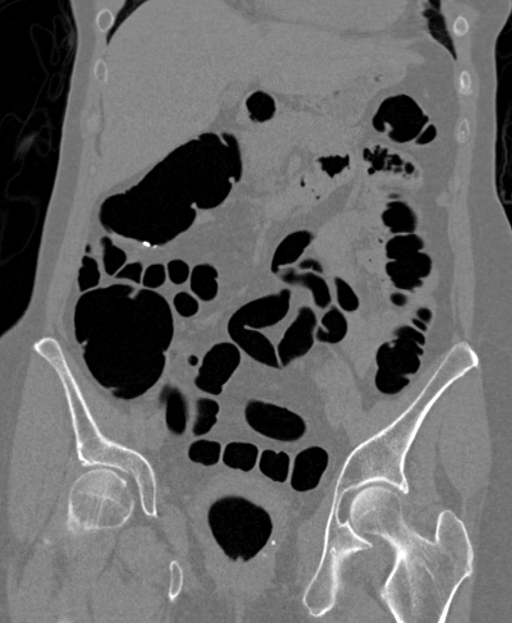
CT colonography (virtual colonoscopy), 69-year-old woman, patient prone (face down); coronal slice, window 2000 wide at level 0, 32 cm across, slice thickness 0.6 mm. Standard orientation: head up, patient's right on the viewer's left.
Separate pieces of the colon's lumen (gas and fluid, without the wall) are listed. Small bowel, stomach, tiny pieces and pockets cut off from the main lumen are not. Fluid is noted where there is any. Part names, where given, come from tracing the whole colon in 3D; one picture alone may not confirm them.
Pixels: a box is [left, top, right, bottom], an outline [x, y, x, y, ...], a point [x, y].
The open lumen of the colon shows in 16 places.
Cecum-ascending junction, on the patient's right, at [75, 285, 172, 398]: 4.8 cm wide. Transverse colon running into the hepatic flexure, on the patient's right, at outline [206, 133, 214, 134, 226, 147, 229, 145, 224, 134, 234, 138, 240, 162, 238, 179, 227, 178, 230, 188, 218, 204, 199, 208, 192, 201, 189, 206, 194, 216, 188, 227, 169, 240, 152, 245, 102, 223, 102, 206, 108, 198, 125, 194, 176, 148, 198, 141]: 4.0 cm wide. Cecum, on the patient's right, at [166, 390, 184, 433]: 1.1 cm wide. Sigmoid colon, on the patient's right, at [189, 440, 219, 465]: 1.4 cm wide. Sigmoid colon, on the patient's right, at [195, 400, 217, 434]: 1.0 cm wide. Sigmoid colon, on the patient's right, at outline [223, 343, 232, 344, 237, 349, 238, 362, 228, 378, 220, 385, 219, 392, 208, 392, 197, 385, 196, 379, 200, 375, 200, 368, 203, 365, 206, 354, 215, 345]: 1.9 cm wide. Rectum, near the midline, at [209, 499, 271, 559]: 3.2 cm wide. Sigmoid colon, near the midline, at [223, 443, 257, 470]: 1.5 cm wide. Sigmoid colon, near the midline, at [246, 402, 304, 439]: 1.9 cm wide. Sigmoid colon, near the midline, at [260, 450, 288, 481]: 1.5 cm wide. Sigmoid colon, on the patient's left, at [292, 446, 326, 490]: 1.8 cm wide. Splenic flexure, on the patient's left, at outline [402, 95, 409, 97, 427, 119, 415, 136, 409, 140, 398, 141, 390, 136, 394, 128, 389, 122, 384, 121, 382, 123, 383, 128, 378, 129, 374, 126, 373, 119, 385, 100]: 2.0 cm wide. Junction of the sigmoid and descending colon, on the patient's left, at outline [403, 327, 410, 327, 423, 336, 422, 343, 414, 342, 421, 349, 421, 353, 416, 354, 418, 366, 413, 373, 409, 371, 401, 375, 408, 380, 401, 388, 395, 392, 383, 392, 376, 384, 379, 370, 377, 354, 383, 344, 387, 344, 389, 348, 395, 346, 394, 340, 399, 338, 398, 333]: 1.8 cm wide. Transverse colon near the splenic flexure, on the patient's left, at [383, 202, 413, 232]: 1.6 cm wide. Transverse colon, on the patient's left, at [387, 234, 429, 288]: 1.9 cm wide. Splenic flexure, on the patient's left, at [418, 125, 435, 142]: 0.6 cm wide.